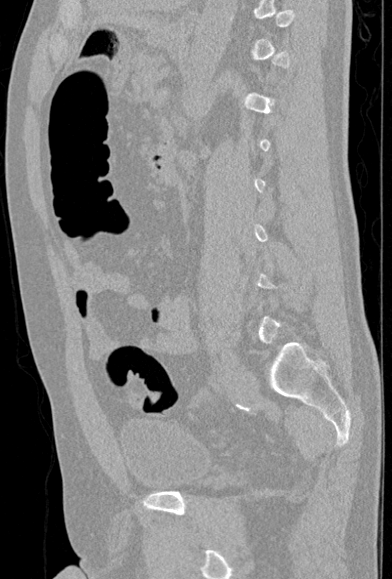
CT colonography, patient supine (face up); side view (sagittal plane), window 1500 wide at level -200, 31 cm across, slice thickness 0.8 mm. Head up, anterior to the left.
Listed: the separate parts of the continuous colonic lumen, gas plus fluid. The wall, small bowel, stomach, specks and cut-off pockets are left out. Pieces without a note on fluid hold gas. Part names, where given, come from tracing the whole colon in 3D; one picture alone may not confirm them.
Boxes give (left top right bottom), outlines (x y x y ...) and points (x y), in pixels.
The plane lies 3 cm left of the midline. Colon lumen: 2 pieces.
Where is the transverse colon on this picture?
(49 72 128 237), 4.4 cm wide.
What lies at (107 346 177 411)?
Sigmoid colon, 1.9 cm wide.